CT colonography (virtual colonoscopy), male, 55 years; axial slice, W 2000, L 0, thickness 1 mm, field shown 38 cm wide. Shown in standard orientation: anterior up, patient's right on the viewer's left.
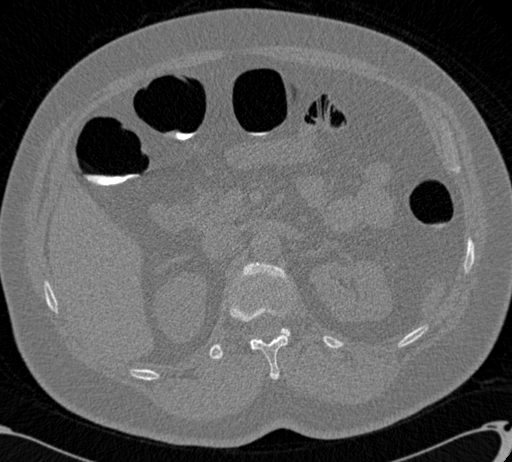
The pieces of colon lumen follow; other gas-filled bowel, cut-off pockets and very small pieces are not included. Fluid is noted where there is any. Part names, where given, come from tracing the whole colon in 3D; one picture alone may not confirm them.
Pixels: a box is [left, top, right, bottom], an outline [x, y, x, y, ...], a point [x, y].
Position: supine (face up), as the fluid layers on the posterior side.
The slice lies about 14 cm above the top of the iliac crests. Colon lumen: 4 pieces.
1. Ascending colon near the right colic (hepatic) flexure, on the patient's right: [76, 117, 148, 184]; 4.2 cm wide; fluid fills about 10%, tagged bright, near 1100 HU, up to 10 mm deep, fluid at [86, 172, 138, 184].
2. Transverse colon near the right colic (hepatic) flexure, on the patient's right: [134, 76, 205, 139]; 4.0 cm wide; fluid fills about 5%, tagged bright, near 1000 HU, up to 8 mm deep, fluid at [165, 129, 193, 139].
3. Transverse colon, near the midline: [233, 69, 286, 135]; 3.9 cm wide; under 5% fluid, contrast-tagged, about 440 HU, up to 4 mm deep, fluid at [248, 131, 267, 135].
4. Descending colon, on the patient's left: [410, 181, 452, 222]; 2.9 cm wide.
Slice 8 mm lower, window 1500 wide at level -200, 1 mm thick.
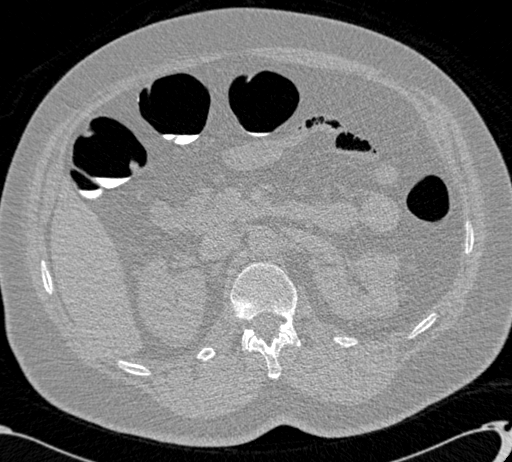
5 separate pieces of colon lumen.
1. Ascending colon, on the patient's right: outline [71, 171, 76, 171, 89, 180, 92, 184, 97, 186, 98, 189, 101, 189, 100, 194, 93, 198, 83, 195, 79, 191, 80, 187, 73, 178]; 1.1 cm wide; 40% of it is fluid, tagged (870 HU), up to 8 mm deep, fluid at [79, 188, 101, 198].
2. Ascending colon, on the patient's right: outline [99, 117, 112, 119, 124, 126, 145, 151, 144, 164, 140, 165, 131, 158, 127, 180, 111, 187, 101, 185, 96, 175, 77, 166, 73, 158, 76, 140, 80, 136, 92, 136, 95, 132, 90, 124]; 3.5 cm wide; 10% of it is fluid, tagged bright, near 1030 HU, up to 8 mm deep, fluid at [96, 177, 127, 187].
3. Transverse colon near the right colic (hepatic) flexure, on the patient's right: [139, 74, 209, 143]; 4.5 cm wide; about 5% fluid, contrast-tagged, about 1540 HU, up to 8 mm deep, fluid at [163, 133, 197, 143].
4. Transverse colon, near the midline: [229, 71, 298, 136]; 3.9 cm wide; under 5% fluid, contrast-tagged, about 560 HU, up to 4 mm deep, fluid at [250, 132, 267, 136].
5. Descending colon, on the patient's left: [407, 176, 448, 220]; 2.9 cm wide.
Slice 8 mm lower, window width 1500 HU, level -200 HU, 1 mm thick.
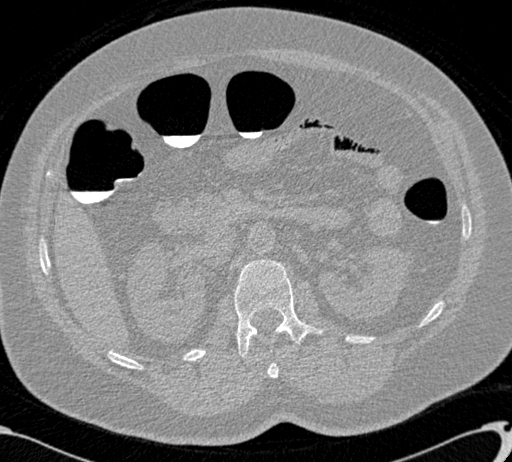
Colon lumen: 4 pieces.
1. Ascending colon, on the patient's right: [67, 120, 143, 203]; 4.1 cm wide; fluid fills about 10%, tagged (980 HU), up to 11 mm deep, fluid at [71, 189, 111, 203].
2. Transverse colon near the right colic (hepatic) flexure, on the patient's right: [137, 74, 210, 146]; 4.6 cm wide; about 10% fluid, tagged (1590 HU), up to 10 mm deep, fluid at [164, 134, 199, 146].
3. Transverse colon, near the midline: [226, 71, 294, 137]; 4.2 cm wide; 5% of it is fluid, tagged bright, near 1400 HU, up to 6 mm deep, fluid at [240, 130, 262, 137].
4. Descending colon, on the patient's left: [405, 179, 446, 219]; 2.8 cm wide; gas, with bright residue at its wall.